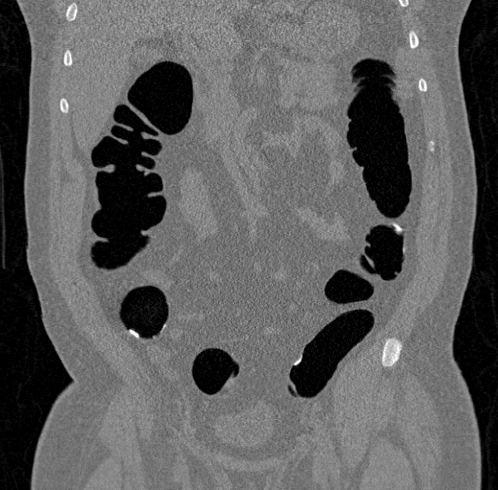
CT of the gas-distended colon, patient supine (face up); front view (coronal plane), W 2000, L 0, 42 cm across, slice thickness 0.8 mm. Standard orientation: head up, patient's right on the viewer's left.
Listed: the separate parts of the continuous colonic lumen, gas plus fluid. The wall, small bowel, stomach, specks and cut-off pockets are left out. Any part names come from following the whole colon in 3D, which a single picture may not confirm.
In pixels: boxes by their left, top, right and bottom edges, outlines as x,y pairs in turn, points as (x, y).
The open lumen of the colon shows in 8 places.
Ascending colon, on the patient's right, at outline (118,105,126,105,157,133,139,133,144,140,159,143,154,154,140,152,152,159,152,167,140,163,134,166,144,176,153,173,160,177,161,189,144,196,162,197,165,207,160,221,139,231,147,237,146,243,123,265,109,268,99,267,93,260,92,247,109,240,94,231,92,220,102,208,97,174,112,173,116,167,113,163,95,166,92,152,106,136,123,145,129,143,111,130,114,126,134,129,115,120): 4.0 cm wide, gas-filled, no fluid. Cecum, on the patient's right, at (l=120, t=286, r=167, b=337): 3.8 cm wide, under 5% fluid, tagged bright, near 990 HU, fluid at (l=128, t=328, r=138, b=336). Hepatic flexure, on the patient's right, at (l=128, t=61, r=192, b=134): 4.6 cm wide, gas only. Sigmoid colon, on the patient's right, at (l=192, t=349, r=238, b=393): 3.1 cm wide, no fluid. Sigmoid colon, on the patient's left, at outline (355,310,365,310,371,314,373,322,370,329,337,362,331,376,315,395,302,396,291,380,292,367,302,361,306,345,329,323): 2.9 cm wide, gas, with bright residue at its wall. Sigmoid-descending junction, on the patient's left, at (l=325, t=270, r=372, b=302): 2.5 cm wide, gas-filled, no fluid. Descending colon near the splenic flexure, on the patient's left, at (l=347, t=59, r=410, b=217): 4.5 cm wide, no fluid. Descending colon near the sigmoid colon, on the patient's left, at (l=361, t=225, r=402, b=279): 2.6 cm wide, gas, with bright residue at its wall.